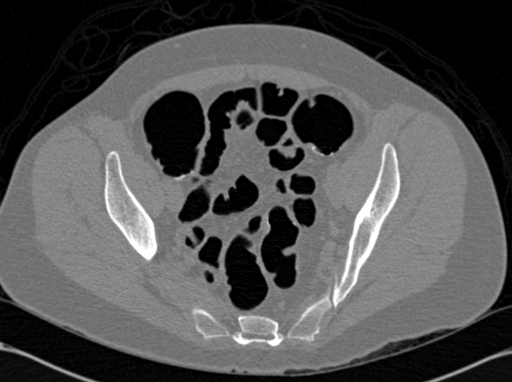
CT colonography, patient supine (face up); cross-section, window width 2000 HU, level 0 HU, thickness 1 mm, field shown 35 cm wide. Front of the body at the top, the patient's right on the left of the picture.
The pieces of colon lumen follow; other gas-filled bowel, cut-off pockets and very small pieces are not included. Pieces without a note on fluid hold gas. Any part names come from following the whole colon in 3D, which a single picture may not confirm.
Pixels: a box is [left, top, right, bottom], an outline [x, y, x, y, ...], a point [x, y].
Level: about 9 cm below the iliac crests. The open lumen of the colon shows in 4 places.
1. Cecum, on the patient's right: [144, 91, 203, 176]; 4.0 cm wide.
2. Sigmoid colon, near the midline: [225, 237, 267, 308]; 2.4 cm wide.
3. Sigmoid colon, near the midline: outline [276, 207, 284, 210, 290, 222, 297, 229, 294, 242, 280, 250, 285, 257, 294, 255, 294, 280, 285, 287, 279, 286, 275, 282, 277, 273, 266, 268, 261, 250, 263, 241, 271, 230, 269, 214]; 1.8 cm wide.
4. Sigmoid colon, on the patient's left: [292, 95, 352, 154]; 3.2 cm wide.